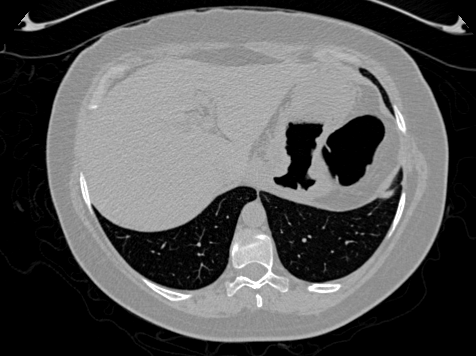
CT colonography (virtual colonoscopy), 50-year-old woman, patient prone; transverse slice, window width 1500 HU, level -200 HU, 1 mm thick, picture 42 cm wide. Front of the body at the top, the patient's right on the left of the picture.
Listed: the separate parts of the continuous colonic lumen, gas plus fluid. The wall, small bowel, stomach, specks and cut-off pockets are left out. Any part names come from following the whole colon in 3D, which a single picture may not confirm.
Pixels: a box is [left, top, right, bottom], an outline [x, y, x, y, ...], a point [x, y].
Level: about 18 cm above the top of the iliac crests. The open lumen of the colon shows in one place.
1. Left colic (splenic) flexure, on the patient's left: outline [366, 115, 381, 122, 383, 136, 374, 149, 370, 163, 365, 165, 363, 174, 356, 181, 344, 185, 340, 183, 336, 173, 332, 175, 322, 150, 324, 147, 330, 153, 331, 148, 327, 144, 329, 136, 351, 120]; 3.8 cm wide; no fluid.
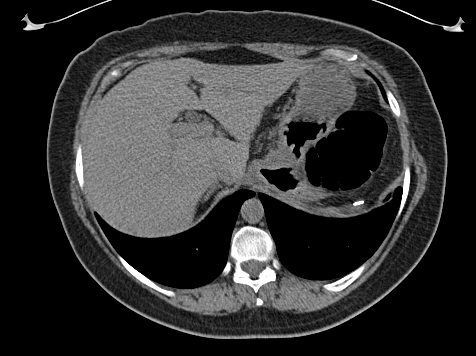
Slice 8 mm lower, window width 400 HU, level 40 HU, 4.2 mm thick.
Colon lumen: one piece.
1. Left colic (splenic) flexure, on the patient's left: [308, 112, 385, 188]; 4.2 cm wide; gas-filled, no fluid.
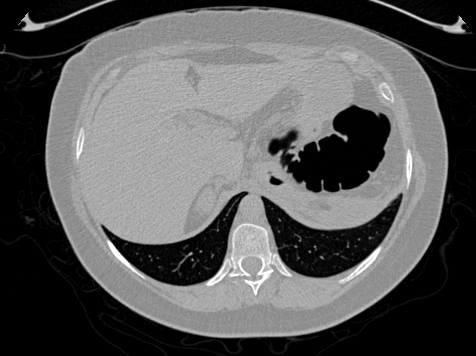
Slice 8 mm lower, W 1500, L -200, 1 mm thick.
Colon lumen: 2 pieces.
1. Transverse colon, on the patient's left: outline [291, 132, 295, 134, 295, 137, 287, 143, 288, 145, 286, 148, 280, 148, 274, 153, 272, 153, 269, 150, 271, 142, 273, 140, 283, 140]; 0.9 cm wide; gas only.
2. Left colic (splenic) flexure, on the patient's left: outline [352, 106, 370, 111, 378, 118, 380, 114, 387, 118, 389, 131, 381, 159, 356, 186, 342, 188, 339, 182, 338, 189, 331, 191, 324, 188, 322, 178, 320, 190, 307, 188, 307, 183, 303, 179, 298, 181, 288, 170, 289, 165, 283, 164, 282, 156, 293, 155, 290, 161, 298, 163, 299, 152, 306, 145, 314, 142, 318, 152, 319, 141, 333, 134, 347, 142, 348, 136, 336, 130, 333, 122, 339, 113]; 3.7 cm wide; no fluid.